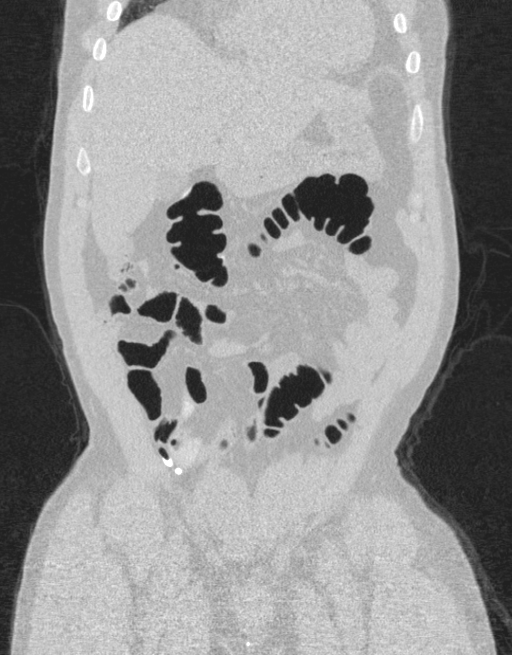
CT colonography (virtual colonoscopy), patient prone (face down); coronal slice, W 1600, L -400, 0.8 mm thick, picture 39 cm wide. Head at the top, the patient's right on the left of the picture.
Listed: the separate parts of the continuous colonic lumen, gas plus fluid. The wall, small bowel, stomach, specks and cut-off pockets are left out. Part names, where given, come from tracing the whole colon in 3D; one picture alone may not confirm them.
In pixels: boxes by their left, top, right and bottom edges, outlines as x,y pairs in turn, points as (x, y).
The open lumen of the colon shows in 7 places.
| Part | Side | Place | Width | Content |
| --- | --- | --- | --- | --- |
| transverse colon | on the patient's right | outline (201,182,213,185,221,200,217,209,202,206,195,213,198,216,217,216,221,221,220,227,211,233,225,237,223,249,215,254,221,259,220,264,226,273,222,285,213,283,214,276,200,279,196,270,184,265,172,252,182,242,167,238,173,224,184,217,181,214,169,217,169,208,187,198,193,187) | 2.7 cm | gas only |
| transverse colon | near the midline | (l=265, t=219, r=279, b=237) | 0.7 cm | no fluid |
| sigmoid colon | on the patient's left | outline (300,366,311,368,316,372,323,384,320,392,315,397,311,397,305,405,294,402,296,413,288,419,278,416,280,426,267,424,266,412,273,390,281,387,280,383,285,377,297,376) | 2.1 cm | gas-filled, no fluid |
| transverse colon | near the midline | (l=273, t=208, r=287, b=228) | 0.7 cm | gas only |
| transverse colon | on the patient's left | outline (324,175,333,177,336,185,342,176,355,175,366,185,365,196,372,210,361,232,345,242,338,239,345,228,344,223,329,234,326,228,330,217,326,217,322,227,317,229,314,216,308,218,298,207,295,220,283,204,282,200,287,195,296,196,295,189,307,178) | 3.1 cm | no fluid |
| sigmoid-descending junction | on the patient's left | (l=326, t=426, r=340, b=442) | 0.8 cm | no fluid |
| transverse colon | on the patient's left | (l=350, t=237, r=369, b=253) | 1.0 cm | filled with gas |